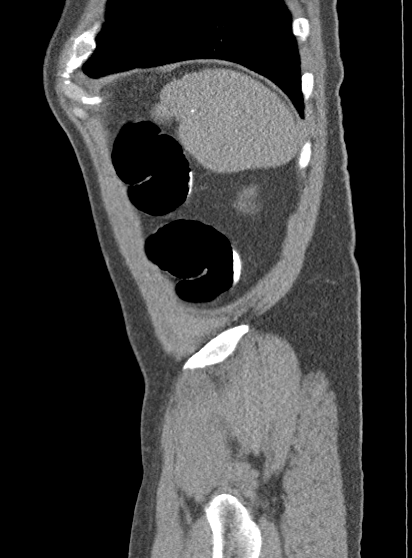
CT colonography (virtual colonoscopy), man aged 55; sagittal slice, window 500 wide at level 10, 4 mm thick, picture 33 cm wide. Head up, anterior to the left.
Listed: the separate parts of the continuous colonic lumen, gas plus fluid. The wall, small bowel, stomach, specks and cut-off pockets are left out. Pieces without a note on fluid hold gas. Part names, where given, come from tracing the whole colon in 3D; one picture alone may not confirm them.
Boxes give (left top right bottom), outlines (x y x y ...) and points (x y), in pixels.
Position: supine, as the fluid layers on the back side.
The plane lies 13 cm left of the midline. The open lumen of the colon shows in 2 places.
Loop of colon at (113 123 192 214): 3.8 cm wide, under 5% fluid, tagged (210 HU), up to 6 mm deep, fluid at (185 173 192 194). Loop of colon at (147 221 239 298): 4.3 cm wide, fluid fills about 5%, tagged (730 HU), up to 8 mm deep, fluid at (230 251 239 282).